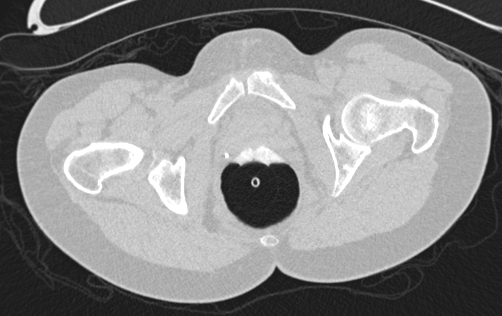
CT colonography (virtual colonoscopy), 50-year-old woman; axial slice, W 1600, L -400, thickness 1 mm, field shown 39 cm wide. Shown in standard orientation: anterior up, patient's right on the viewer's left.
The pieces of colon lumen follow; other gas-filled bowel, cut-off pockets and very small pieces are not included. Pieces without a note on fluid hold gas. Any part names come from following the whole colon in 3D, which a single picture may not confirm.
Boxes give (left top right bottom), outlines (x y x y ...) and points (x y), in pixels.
Position: prone, as the fluid layers on the front side.
Level: about 15 cm below the top of the iliac crests. One piece of colon lumen.
1. Rectum, near the midline: (221 148 298 226); 5.5 cm wide; 15% of it is fluid, tagged bright, near 310 HU, up to 14 mm deep, fluid at (232 148 284 165).